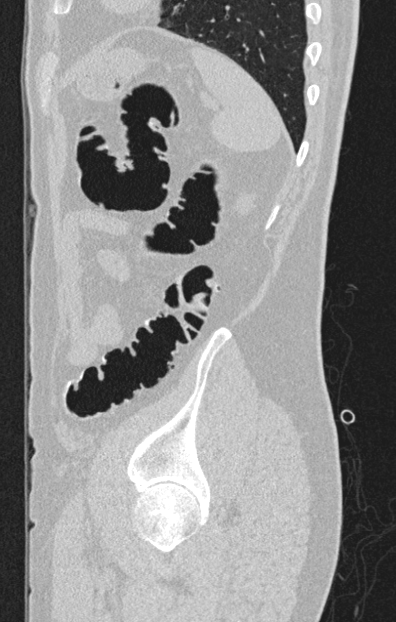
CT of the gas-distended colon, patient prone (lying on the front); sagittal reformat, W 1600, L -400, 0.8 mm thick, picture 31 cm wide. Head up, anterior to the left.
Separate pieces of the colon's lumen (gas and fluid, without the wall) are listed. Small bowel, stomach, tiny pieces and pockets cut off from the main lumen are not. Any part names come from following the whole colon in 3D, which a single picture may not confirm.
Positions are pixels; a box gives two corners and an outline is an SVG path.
The plane lies 10 cm left of the midline. The open lumen of the colon shows in 6 places.
1. Sigmoid colon near the descending colon: outline M168 316L178 322L186 342L174 341L163 376H158L149 386L139 382L140 387L131 391V397L117 404L111 402L104 411L81 416L69 408V388L71 385L74 391L79 388L87 369L94 367L97 379L102 381L105 372L101 366L107 364L108 353L115 349L123 353L126 347L135 357L132 343L140 341L136 335L139 329L151 334L154 331L150 322Z; 2.9 cm wide; gas, with bright residue at its wall.
2. Splenic flexure running into the transverse colon: outline M144 85L161 87L176 109L175 124L173 108L167 126L155 116L146 122L163 137L166 149L153 146L151 150L159 161L167 163L168 179L160 185L166 193L154 208H106L103 202L92 201L82 189L83 171L77 160L79 143L100 136L103 142L94 149L115 158L117 172L133 170L134 161L127 158L131 155L129 128L121 117L128 112L122 105L127 95Z; 3.1 cm wide; gas-filled, no fluid.
3. Descending colon: outline M196 173L213 174L214 177L212 190L218 209L217 221H210L214 226L213 237L204 244L189 239L193 249L186 253L152 249L147 237L152 238L155 227L161 223L167 224L171 230L176 228L168 218L170 209L176 207L181 211L185 208L179 203L187 200L181 196L183 186L189 178L195 180Z; 2.6 cm wide; filled with gas.
4. Descending colon: x1=165 y1=284 x2=177 y2=306; 0.9 cm wide; filled with gas.
5. Descending colon: outline M201 265L208 267L211 271V276L204 280L205 285L210 289V293L206 291L196 292L192 294L189 301H187L184 295L182 284L184 277L192 269Z; 1.7 cm wide; no fluid.
6. Descending colon: x1=185 y1=313 x2=202 y2=329; 0.7 cm wide; filled with gas.